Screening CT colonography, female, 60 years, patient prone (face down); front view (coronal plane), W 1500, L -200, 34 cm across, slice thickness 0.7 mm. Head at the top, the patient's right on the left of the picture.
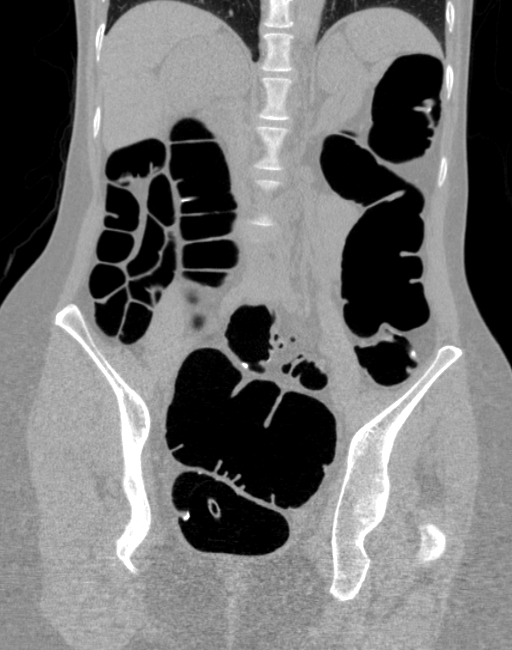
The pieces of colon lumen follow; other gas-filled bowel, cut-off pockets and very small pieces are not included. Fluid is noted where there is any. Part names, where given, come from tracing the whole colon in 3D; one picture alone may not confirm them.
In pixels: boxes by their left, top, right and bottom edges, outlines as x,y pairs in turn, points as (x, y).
11 separate pieces of colon lumen.
Colonic loop, across the midline, at outline (204,348,223,354,239,372,239,381,230,391,231,399,253,381,276,385,279,392,263,420,265,429,283,396,292,391,322,403,332,415,335,441,331,461,321,464,323,475,316,490,299,505,281,507,273,492,269,501,253,496,244,490,244,484,235,484,242,477,240,473,233,478,227,469,218,473,221,459,211,471,177,459,173,452,184,446,182,442,172,448,168,446,168,411,179,371,190,354): 4.8 cm wide. Colonic loop, on the patient's right, at (l=170, t=142, r=235, b=240): 3.0 cm wide. Colonic loop, on the patient's right, at (l=171, t=120, r=211, b=140): 1.3 cm wide. Colonic loop, near the midline, at outline (184,473,210,476,237,496,277,512,286,523,286,539,274,550,257,554,195,547,179,522,180,518,188,521,190,511,176,507,173,496,175,482): 4.0 cm wide. Colonic loop, on the patient's right, at (l=183, t=241, r=236, b=267): 1.8 cm wide. Colonic loop, on the patient's right, at (l=185, t=272, r=224, b=285): 0.9 cm wide. Colonic loop, near the midline, at (l=226, t=306, r=271, b=370): 2.8 cm wide. Colonic loop, on the patient's left, at outline (303,362,307,364,312,363,314,368,317,369,321,375,324,375,326,381,322,387,306,387,301,382,300,378,302,373,300,371,296,375,292,375,292,372,296,368,296,366): 1.3 cm wide. Colonic loop, on the patient's left, at outline (332,135,352,140,378,165,421,195,421,242,415,252,398,253,401,257,416,256,421,263,420,276,408,280,409,284,421,285,428,309,427,319,418,326,399,329,383,321,374,333,359,335,345,320,344,306,349,300,342,296,342,262,349,233,367,209,401,198,406,190,397,189,366,205,343,197,332,188,321,164,324,142): 4.4 cm wide. Colonic loop, on the patient's left, at outline (394,335,401,336,407,341,406,353,414,366,407,364,404,367,406,377,403,380,391,384,380,383,370,374,367,367,360,363,355,347,374,347,380,342,392,344,397,340): 2.6 cm wide. Colonic loop, on the patient's left, at (l=369, t=55, r=442, b=162): 3.6 cm wide.